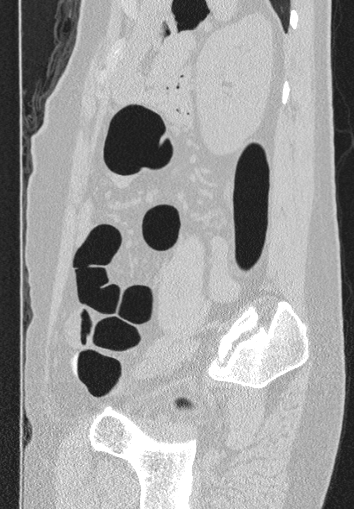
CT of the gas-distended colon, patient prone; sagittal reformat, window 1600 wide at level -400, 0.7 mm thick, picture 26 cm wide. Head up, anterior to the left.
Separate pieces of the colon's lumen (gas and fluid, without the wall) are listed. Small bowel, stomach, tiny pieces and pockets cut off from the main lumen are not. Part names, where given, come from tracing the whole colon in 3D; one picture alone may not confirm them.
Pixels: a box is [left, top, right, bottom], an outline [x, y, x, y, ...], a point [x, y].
The plane lies 6 cm left of the midline. 3 separate pieces of colon lumen.
Sigmoid colon at [73, 350, 120, 396]: 2.5 cm wide, about 5% fluid, tagged bright, near 340 HU, up to 5 mm deep, fluid at [73, 354, 79, 374]. Transverse colon at [104, 105, 171, 174]: 3.8 cm wide, gas only. Descending colon at [234, 144, 268, 268]: 2.4 cm wide, gas-filled, no fluid.